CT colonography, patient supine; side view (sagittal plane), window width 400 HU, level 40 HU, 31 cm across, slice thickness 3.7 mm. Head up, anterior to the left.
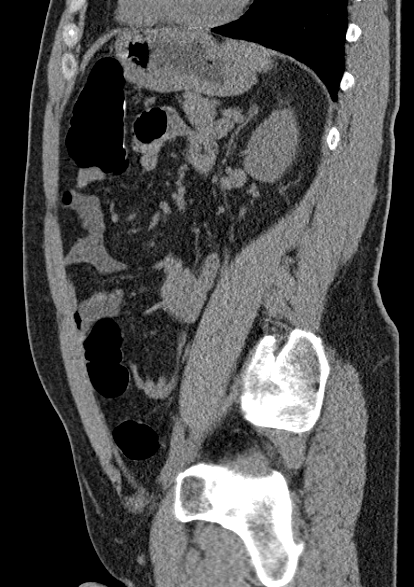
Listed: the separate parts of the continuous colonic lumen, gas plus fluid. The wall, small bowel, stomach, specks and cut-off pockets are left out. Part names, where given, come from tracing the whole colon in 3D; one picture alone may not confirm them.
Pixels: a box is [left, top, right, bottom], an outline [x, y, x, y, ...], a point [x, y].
The plane lies 5 cm left of the midline. 3 separate pieces of colon lumen.
| Part | Place | Width | Content |
| --- | --- | --- | --- |
| transverse colon | [67, 59, 124, 170] | 3.6 cm | filled with gas |
| sigmoid colon | [86, 321, 126, 395] | 2.3 cm | no fluid |
| sigmoid colon | [114, 422, 156, 458] | 2.4 cm | gas only |